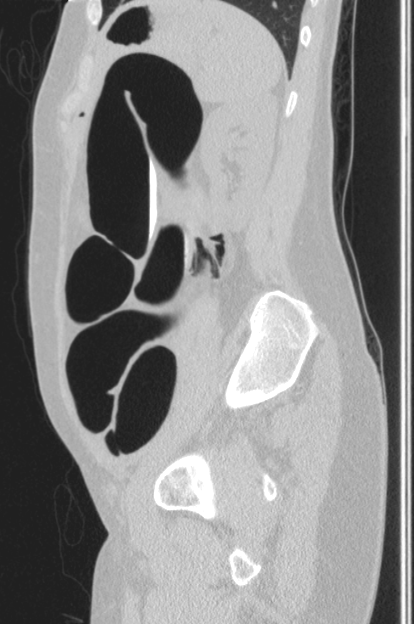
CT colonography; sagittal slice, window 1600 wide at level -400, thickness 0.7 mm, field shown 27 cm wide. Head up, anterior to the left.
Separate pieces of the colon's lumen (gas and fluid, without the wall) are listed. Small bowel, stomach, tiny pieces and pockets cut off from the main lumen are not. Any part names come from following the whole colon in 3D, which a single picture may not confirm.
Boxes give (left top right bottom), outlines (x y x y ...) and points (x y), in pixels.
Position: supine, as the fluid layers on the back side.
The plane lies 6 cm left of the midline. Colon lumen: 4 pieces.
1. Splenic flexure running into the transverse colon: outline (133 54 160 57 186 75 201 112 199 132 177 173 172 172 155 155 148 140 148 125 133 104 131 92 123 90 147 161 152 163 155 173 155 220 141 256 133 257 118 249 133 270 123 301 96 319 78 321 69 312 66 292 73 255 92 236 115 245 96 230 91 218 87 167 92 120 108 72 120 58); 4.4 cm wide; under 5% fluid, contrast-tagged, about 820 HU, up to 6 mm deep, fluid at (147 162 155 237).
2. Sigmoid colon near the descending colon: outline (121 311 156 316 166 323 158 335 142 342 129 356 115 385 106 390 106 394 112 395 110 419 102 430 93 431 83 424 78 413 68 379 67 359 79 333); 3.8 cm wide; gas only.
3. Sigmoid colon: outline (156 347 163 347 174 356 175 374 166 413 146 442 127 453 118 449 115 454 106 437 110 431 116 431 120 394 135 362 147 350); 3.2 cm wide; gas-filled, no fluid.
4. Sigmoid colon: (135 226 182 302); 2.4 cm wide; filled with gas.